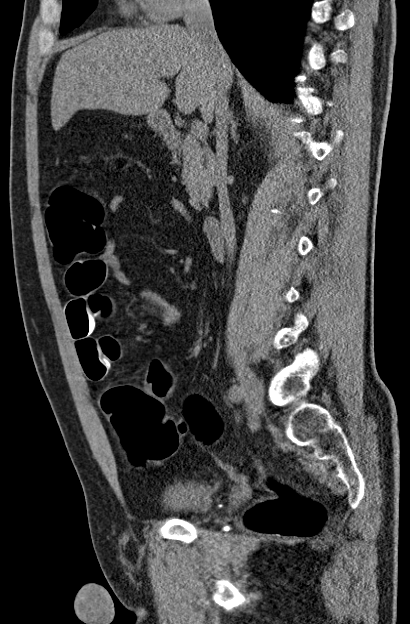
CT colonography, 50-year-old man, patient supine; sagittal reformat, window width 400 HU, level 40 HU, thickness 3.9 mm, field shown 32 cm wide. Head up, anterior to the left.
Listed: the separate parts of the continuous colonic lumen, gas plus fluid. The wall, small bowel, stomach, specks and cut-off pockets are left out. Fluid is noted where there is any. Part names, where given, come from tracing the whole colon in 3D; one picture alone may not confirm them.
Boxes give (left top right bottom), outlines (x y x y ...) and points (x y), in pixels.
The plane lies 3 cm right of the midline. 5 separate pieces of colon lumen.
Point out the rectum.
(248 496 322 534), 2.8 cm wide.
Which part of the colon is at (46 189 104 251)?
Transverse colon, 2.5 cm wide.
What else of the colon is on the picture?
Transverse colon, (55 250 70 261), 0.7 cm wide.
Cecum, outline (118 387 138 390 159 404 162 412 155 424 164 426 171 421 177 442 174 450 158 458 145 456 136 460 132 457 120 431 111 420 114 410 106 411 102 406 104 394), 3.3 cm wide.
Sigmoid colon, outline (196 400 203 403 218 422 219 427 213 437 209 438 206 435 205 437 202 437 197 432 191 422 190 417 187 415 189 403), 1.7 cm wide.